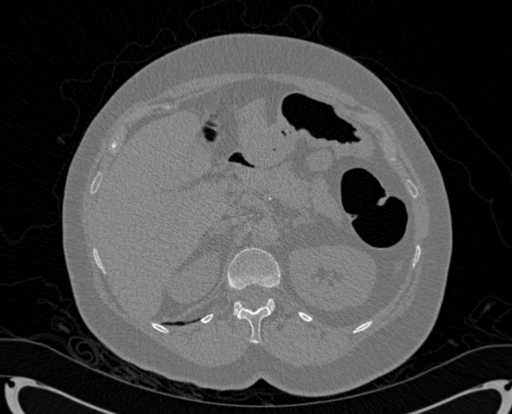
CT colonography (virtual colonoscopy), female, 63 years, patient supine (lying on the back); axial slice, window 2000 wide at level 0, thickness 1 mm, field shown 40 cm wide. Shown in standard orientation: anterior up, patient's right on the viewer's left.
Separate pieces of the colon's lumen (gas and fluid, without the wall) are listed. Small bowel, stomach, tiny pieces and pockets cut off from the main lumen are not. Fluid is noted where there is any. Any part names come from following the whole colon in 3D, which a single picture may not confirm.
Positions are pixels; a box gives two corners and an outline is an SVG path.
Level: about 12 cm above the top of the iliac crests. The open lumen of the colon shows in 2 places.
Hepatic flexure, on the patient's right, at x1=204 y1=128 x2=214 y2=140: 0.6 cm wide. Left colic (splenic) flexure, on the patient's left, at x1=341 y1=169 x2=406 y2=246: 3.2 cm wide.